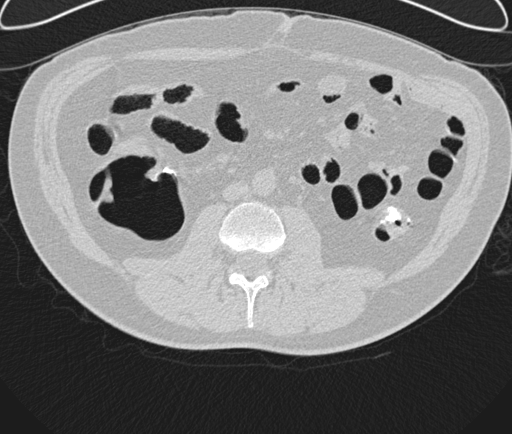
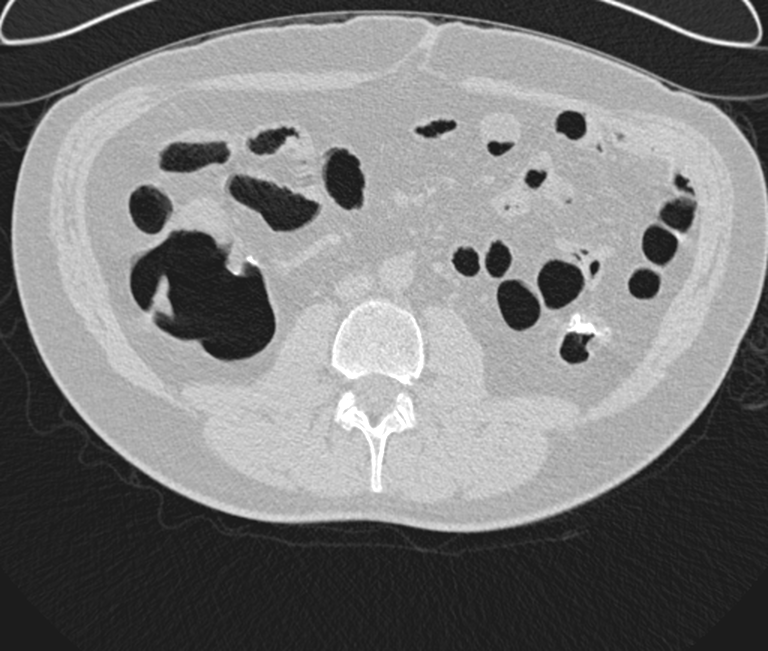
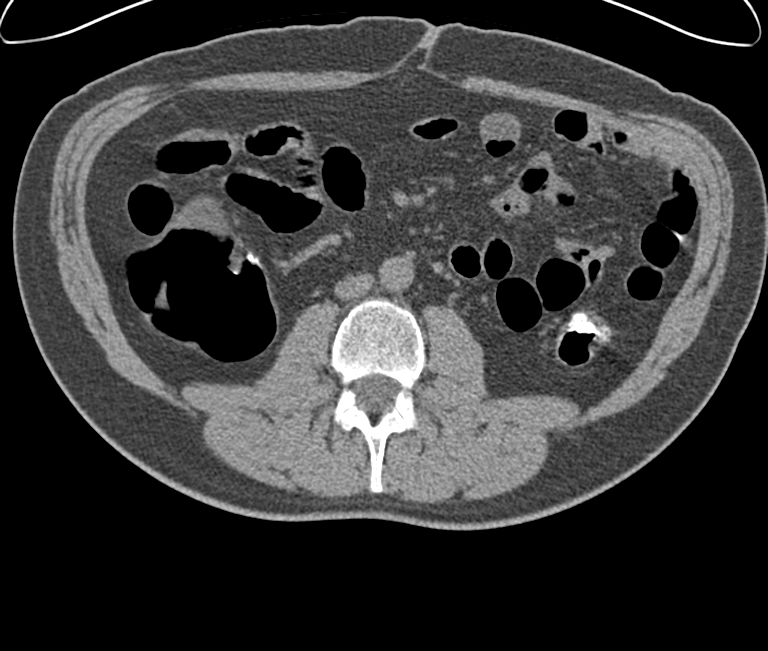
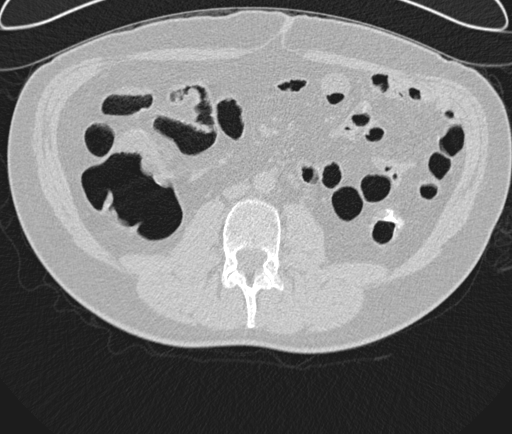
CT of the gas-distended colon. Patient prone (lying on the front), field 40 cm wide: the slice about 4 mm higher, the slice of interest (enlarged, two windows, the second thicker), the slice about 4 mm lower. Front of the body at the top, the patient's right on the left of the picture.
The slice lies about 5 cm above the top of the iliac crests.
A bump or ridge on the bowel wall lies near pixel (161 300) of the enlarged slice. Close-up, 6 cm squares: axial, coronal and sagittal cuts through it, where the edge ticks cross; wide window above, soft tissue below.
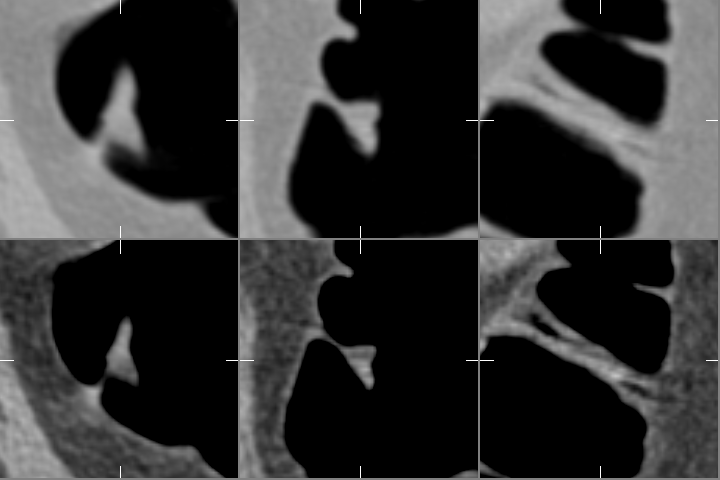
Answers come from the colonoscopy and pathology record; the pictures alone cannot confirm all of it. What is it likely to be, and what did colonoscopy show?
Likely a fold or residue; no polyp is recorded here or elsewhere in this colon.